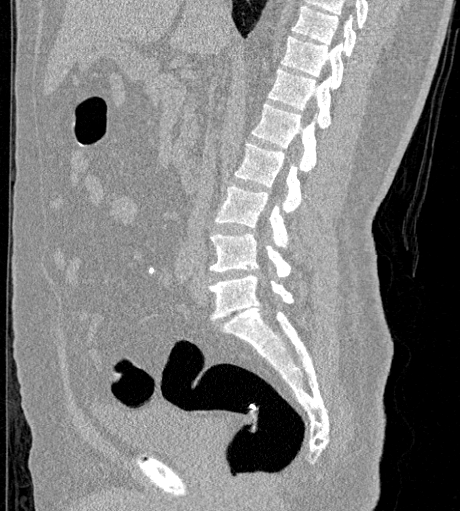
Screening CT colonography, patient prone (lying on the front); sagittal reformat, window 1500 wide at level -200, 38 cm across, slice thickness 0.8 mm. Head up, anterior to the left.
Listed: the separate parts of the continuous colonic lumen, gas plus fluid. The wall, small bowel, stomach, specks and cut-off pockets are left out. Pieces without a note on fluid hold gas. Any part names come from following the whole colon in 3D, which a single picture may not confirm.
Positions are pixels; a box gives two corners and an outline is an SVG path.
The plane lies in the midline. The open lumen of the colon shows in 3 places.
Transverse colon at x1=75 y1=97 x2=106 y2=143: 2.4 cm wide, gas, with bright residue at its wall. Sigmoid colon at x1=112 y1=360 x2=153 y2=407: 2.7 cm wide. Stretch from the rectum to the sigmoid colon at outline M180 341L193 344L202 356V366L190 382L192 390L211 367L230 364L269 384L300 416L303 437L287 465L276 471H231L228 446L244 426L250 425L247 430L251 434L258 430L260 405L256 406V402L250 403L245 413L215 408L185 410L163 395V371L172 349Z: 3.8 cm wide, gas-filled; some tagged residue lies along the wall.